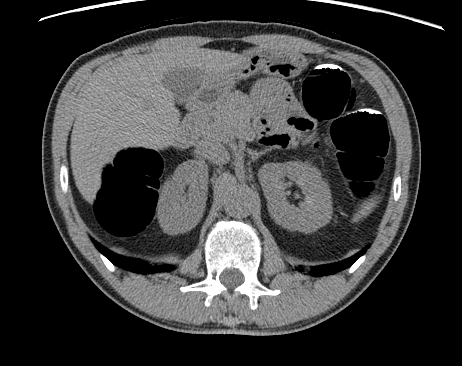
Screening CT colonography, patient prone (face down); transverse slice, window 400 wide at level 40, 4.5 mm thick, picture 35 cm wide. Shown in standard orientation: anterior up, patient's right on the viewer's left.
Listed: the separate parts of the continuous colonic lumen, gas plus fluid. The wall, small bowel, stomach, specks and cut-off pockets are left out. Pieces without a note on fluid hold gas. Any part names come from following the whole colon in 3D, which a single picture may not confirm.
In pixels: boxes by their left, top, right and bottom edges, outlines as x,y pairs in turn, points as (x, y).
The slice lies about 12 cm above the top of the iliac crests. The open lumen of the colon shows in 4 places.
| Part | Side | Place | Width | Content |
| --- | --- | --- | --- | --- |
| colonic loop | on the patient's right | (l=95, t=150, r=162, b=234) | 4.2 cm | gas |
| colonic loop | on the patient's left | (l=303, t=64, r=348, b=118) | 3.0 cm | 5% of it is fluid, tagged bright, near 680 HU, fluid at (l=316, t=64, r=343, b=73) |
| colonic loop | on the patient's left | (l=331, t=108, r=387, b=154) | 2.9 cm | about 5% fluid, tagged bright, near 420 HU, up to 6 mm deep, fluid at (l=359, t=108, r=380, b=115) |
| colonic loop | on the patient's left | (l=338, t=154, r=381, b=179) | 1.8 cm | gas |